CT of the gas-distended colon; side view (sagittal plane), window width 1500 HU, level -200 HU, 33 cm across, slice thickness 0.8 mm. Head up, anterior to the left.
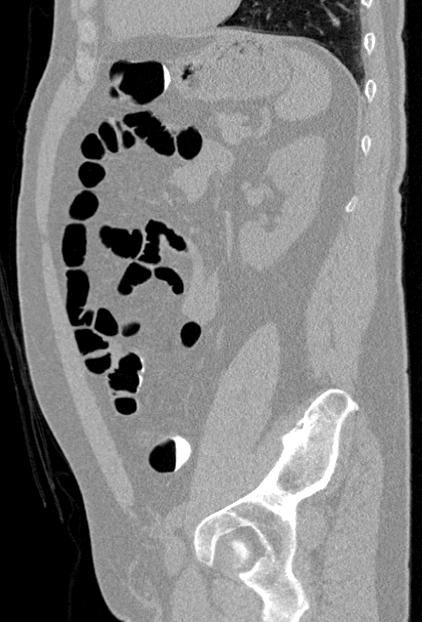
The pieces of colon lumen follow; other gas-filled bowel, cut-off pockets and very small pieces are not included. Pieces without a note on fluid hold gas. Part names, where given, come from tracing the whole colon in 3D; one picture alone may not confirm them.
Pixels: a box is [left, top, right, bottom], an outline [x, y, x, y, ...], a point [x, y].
Position: supine (lying on the back), as the fluid layers on the posterior side.
The plane lies 6 cm left of the midline. The open lumen of the colon shows in 4 places.
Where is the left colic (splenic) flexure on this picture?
Outline [118, 61, 128, 65, 148, 63, 149, 61, 152, 63, 153, 61, 164, 66, 170, 76, 167, 88, 143, 104, 138, 102, 131, 94, 126, 93, 119, 87, 124, 72, 120, 71, 111, 75, 111, 69], 2.8 cm wide, about 5% fluid, contrast-tagged, about 930 HU, up to 7 mm deep, fluid at [162, 69, 170, 89].
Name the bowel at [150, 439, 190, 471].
Sigmoid colon, 2.0 cm wide, fluid fills about 40%, contrast-tagged, about 880 HU, up to 15 mm deep, fluid at [172, 439, 190, 468].
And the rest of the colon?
Sigmoid colon, [109, 354, 141, 391], 1.7 cm wide, gas-filled; some tagged residue lies along the wall.
Sigmoid colon, [115, 398, 135, 413], 1.2 cm wide.